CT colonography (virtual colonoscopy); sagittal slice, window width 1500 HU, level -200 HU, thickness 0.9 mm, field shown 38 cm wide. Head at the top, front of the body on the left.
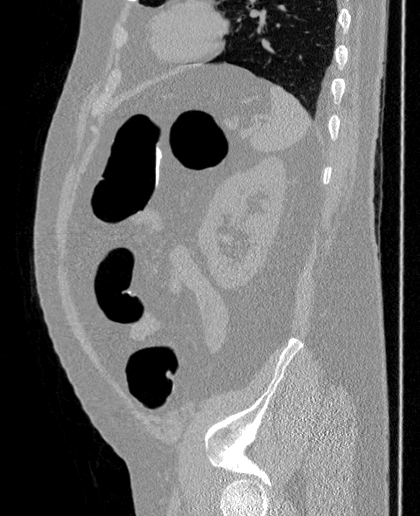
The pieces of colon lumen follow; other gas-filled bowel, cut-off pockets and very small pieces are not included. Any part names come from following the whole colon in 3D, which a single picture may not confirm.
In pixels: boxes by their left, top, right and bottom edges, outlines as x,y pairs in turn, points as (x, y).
Patient supine: fluid settles along the posterior wall.
The plane lies 9 cm left of the midline. Colon lumen: 4 pieces.
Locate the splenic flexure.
(l=170, t=111, r=227, b=169), 4.8 cm wide, filled with gas.
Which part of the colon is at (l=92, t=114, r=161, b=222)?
Transverse colon, 4.8 cm wide, under 5% fluid, tagged (990 HU), up to 6 mm deep, fluid at (l=155, t=148, r=161, b=169) and (l=155, t=173, r=158, b=181).
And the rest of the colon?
Descending colon near the sigmoid colon, (l=95, t=248, r=142, b=322), 3.1 cm wide, gas-filled, no fluid.
Sigmoid colon, (l=126, t=347, r=177, b=408), 3.5 cm wide, no fluid.